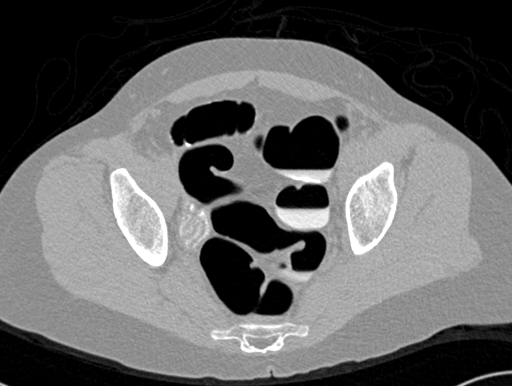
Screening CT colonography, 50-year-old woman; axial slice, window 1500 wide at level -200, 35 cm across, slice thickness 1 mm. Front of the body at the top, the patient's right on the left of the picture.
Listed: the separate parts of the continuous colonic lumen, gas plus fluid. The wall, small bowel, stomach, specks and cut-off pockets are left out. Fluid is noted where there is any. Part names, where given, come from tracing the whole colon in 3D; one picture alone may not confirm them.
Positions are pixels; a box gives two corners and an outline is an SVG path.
Patient supine (face up): fluid settles along the back wall.
The slice lies about 10 cm below the top of the iliac crests. The open lumen of the colon shows in 6 places.
Transverse colon, on the patient's right, at x1=171 y1=101 x2=254 y2=144: 2.2 cm wide. Sigmoid colon, on the patient's right, at x1=179 y1=145 x2=235 y2=202: 2.1 cm wide. Upper rectum or lowest sigmoid colon, near the midline, at outline M213 238L242 249L251 258L249 268L261 271L259 302L272 281L289 289L290 303L277 314L279 318L256 316L259 313L255 309L237 313L220 298L200 260L204 244Z: 2.9 cm wide, under 5% fluid, up to 3 mm deep, fluid at x1=256 y1=314 x2=279 y2=318. Sigmoid colon, near the midline, at outline M236 202L263 208L286 232L319 233L325 248L313 269L314 273L305 280L292 277L291 255L304 249L306 242L302 238L284 247L262 252L216 231L212 212Z: 2.6 cm wide, 5% of it is fluid, tagged (240 HU), up to 8 mm deep, fluid at x1=292 y1=269 x2=314 y2=280. Sigmoid colon, on the patient's left, at x1=263 y1=116 x2=338 y2=183: 3.7 cm wide, 15% of it is fluid, contrast-tagged, about 360 HU, up to 11 mm deep, fluid at x1=276 y1=167 x2=332 y2=183. Sigmoid colon, on the patient's left, at x1=277 y1=185 x2=328 y2=228: 2.8 cm wide, fluid fills about 50%, tagged (430 HU), up to 16 mm deep, fluid at x1=277 y1=205 x2=328 y2=228.